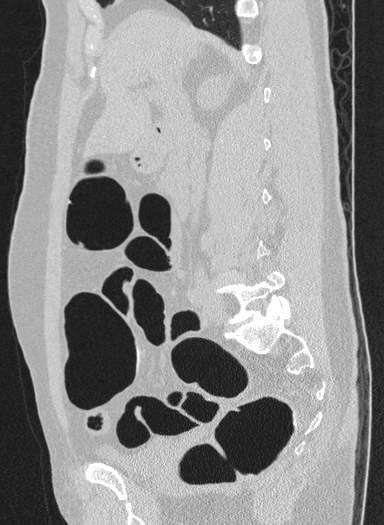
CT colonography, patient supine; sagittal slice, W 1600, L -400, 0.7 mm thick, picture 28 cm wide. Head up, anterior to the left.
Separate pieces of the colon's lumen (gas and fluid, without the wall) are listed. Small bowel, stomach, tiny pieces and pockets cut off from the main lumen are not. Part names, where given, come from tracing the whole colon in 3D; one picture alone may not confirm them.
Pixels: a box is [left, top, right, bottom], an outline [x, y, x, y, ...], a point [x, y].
The plane lies 3 cm right of the midline. Colon lumen: 5 pieces.
1. Cecum: [65, 293, 140, 408]; 4.9 cm wide; under 5% fluid, tagged (240 HU), up to 4 mm deep, fluid at [136, 350, 140, 363].
2. Transverse colon: [67, 178, 132, 249]; 4.4 cm wide; no fluid.
3. Transverse colon: [87, 161, 102, 172]; 0.7 cm wide; gas-filled, no fluid.
4. Sigmoid colon: [172, 338, 247, 397]; 3.2 cm wide; filled with gas.
5. Rectum near the sigmoid colon: outline [263, 397, 285, 403, 297, 416, 296, 426, 275, 458, 257, 473, 242, 473, 233, 467, 233, 481, 184, 480, 180, 472, 184, 455, 193, 447, 207, 444, 226, 459, 215, 437, 216, 428, 230, 411, 238, 413, 239, 407]; 4.2 cm wide; a little fluid, up to 5 mm deep, fluid at [291, 409, 297, 427].